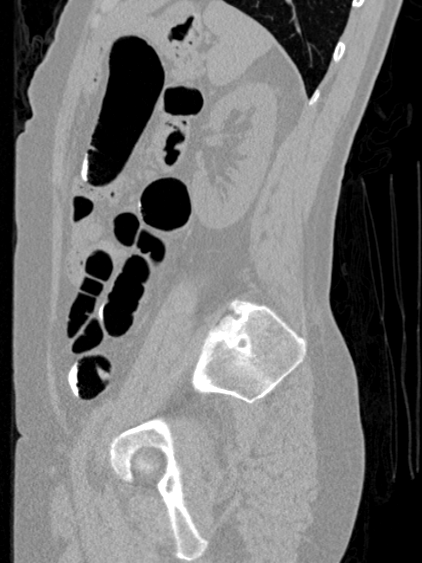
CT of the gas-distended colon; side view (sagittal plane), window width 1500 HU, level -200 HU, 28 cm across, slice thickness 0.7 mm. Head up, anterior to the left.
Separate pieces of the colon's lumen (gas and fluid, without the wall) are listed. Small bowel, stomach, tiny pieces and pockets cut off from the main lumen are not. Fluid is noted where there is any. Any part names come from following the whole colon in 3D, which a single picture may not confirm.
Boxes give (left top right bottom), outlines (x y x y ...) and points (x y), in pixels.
Position: prone, as the fluid layers on the anterior side.
The plane lies 5 cm left of the midline. 4 separate pieces of colon lumen.
1. Sigmoid colon: outline (98 356 104 358 109 364 108 370 102 368 97 362 94 364 95 372 104 386 91 398 82 398 81 394 75 394 73 392 69 380 70 371 75 364 80 365 83 358); 1.9 cm wide; 20% of it is fluid, tagged bright, near 990 HU, up to 8 mm deep, fluid at (69 364 80 393).
2. Transverse colon: outline (126 37 139 38 152 48 163 71 163 82 120 171 109 181 94 185 83 179 83 163 91 160 89 150 98 150 91 143 108 87 112 47); 3.6 cm wide; a little fluid, tagged bright, near 690 HU, up to 5 mm deep, fluid at (82 160 89 180).
3. Sigmoid colon: outline (132 255 137 255 145 261 148 270 147 277 140 283 143 290 135 309 130 313 131 323 124 333 111 335 99 311 110 301 109 293 123 272 126 261); 1.9 cm wide; a trace of fluid.
4. Sigmoid colon: (141 179 190 230); 3.2 cm wide.